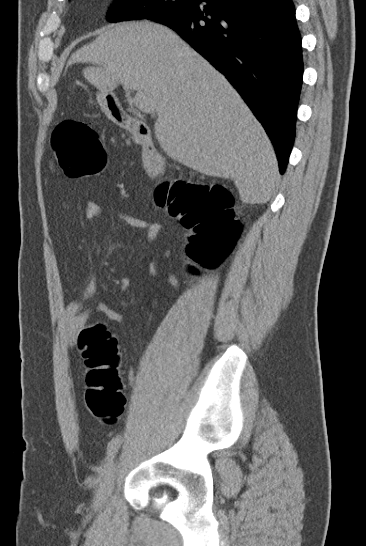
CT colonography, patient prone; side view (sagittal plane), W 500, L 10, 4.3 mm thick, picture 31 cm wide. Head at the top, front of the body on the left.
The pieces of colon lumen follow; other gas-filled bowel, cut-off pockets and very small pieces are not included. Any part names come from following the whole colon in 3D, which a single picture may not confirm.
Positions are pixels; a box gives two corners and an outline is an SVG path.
The plane lies 6 cm right of the midline. Colon lumen: 6 pieces.
| Part | Place | Width | Content |
| --- | --- | --- | --- |
| transverse colon | x1=52 y1=122 x2=105 y2=176 | 2.9 cm | no fluid |
| sigmoid colon | outline M96 325H101V330L104 333L109 334L104 337L106 342H109L112 339L115 340L114 347L116 351L114 356L116 357V360L112 363H100L94 366H89L86 362L92 358L89 355L84 356L83 354L90 349V346L87 343H79V336L83 331L91 329Z | 1.9 cm | no fluid |
| sigmoid colon | x1=86 y1=369 x2=124 y2=414 | 2.0 cm | gas only |
| hepatic flexure | x1=155 y1=183 x2=167 y2=204 | 0.8 cm | no fluid |
| hepatic flexure | x1=168 y1=181 x2=183 y2=201 | 0.6 cm | gas only |
| hepatic flexure running into the ascending colon | outline M188 184L206 188L208 193L219 186L232 198V205L222 210L232 211L231 219L238 226V232L227 253L211 265L196 261L187 252V247L192 243L190 238L200 233L195 227L204 221L198 220L186 226L181 222L188 210L182 213L179 210L174 215L169 211Z | 3.0 cm | gas-filled, no fluid |